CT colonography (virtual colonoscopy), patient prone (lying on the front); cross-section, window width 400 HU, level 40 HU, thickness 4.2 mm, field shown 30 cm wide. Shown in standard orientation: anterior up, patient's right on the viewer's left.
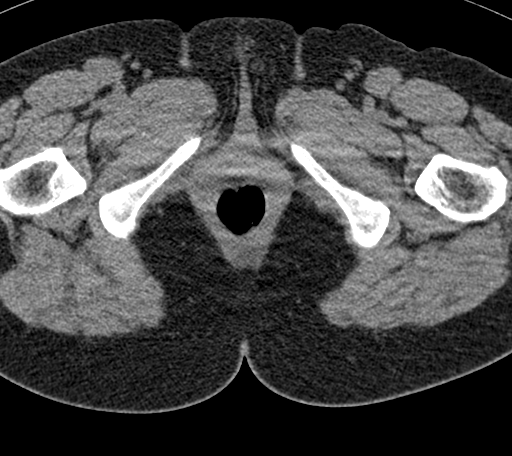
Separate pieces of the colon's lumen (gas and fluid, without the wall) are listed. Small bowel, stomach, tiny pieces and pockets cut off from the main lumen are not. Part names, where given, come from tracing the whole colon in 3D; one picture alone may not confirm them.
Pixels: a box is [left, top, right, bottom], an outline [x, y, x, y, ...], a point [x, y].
The slice lies about 19 cm below the iliac crests. One piece of colon lumen.
Rectum, near the midline, at [219, 189, 262, 229]: 1.5 cm wide, no fluid.